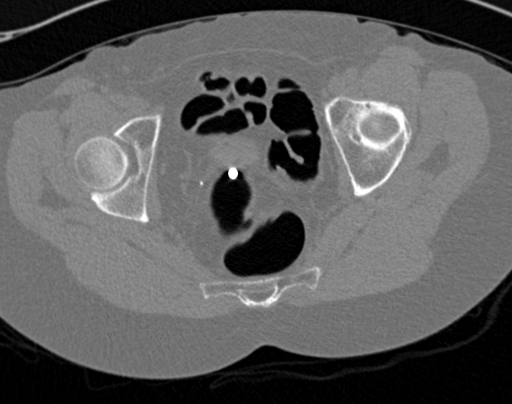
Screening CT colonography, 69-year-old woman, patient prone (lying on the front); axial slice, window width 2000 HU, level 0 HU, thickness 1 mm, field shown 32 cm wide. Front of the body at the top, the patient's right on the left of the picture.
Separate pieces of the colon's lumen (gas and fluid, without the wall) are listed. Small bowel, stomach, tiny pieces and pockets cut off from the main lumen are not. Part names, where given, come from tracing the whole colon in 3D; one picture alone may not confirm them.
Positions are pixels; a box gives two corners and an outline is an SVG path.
Height: about 11 cm below the top of the iliac crests. 3 separate pieces of colon lumen.
1. Rectum, near the midline: x1=213 y1=171 x2=249 y2=231; 2.1 cm wide; gas-filled; some tagged residue lies along the wall.
2. Rectosigmoid region, near the midline: outline M286 213L296 216L303 228L301 249L288 265L272 272L245 275L229 269L225 263L229 251L245 244L257 231Z; 2.8 cm wide; gas only.
3. Sigmoid colon, near the midline: x1=269 y1=91 x2=319 y2=179; 2.3 cm wide; gas only.